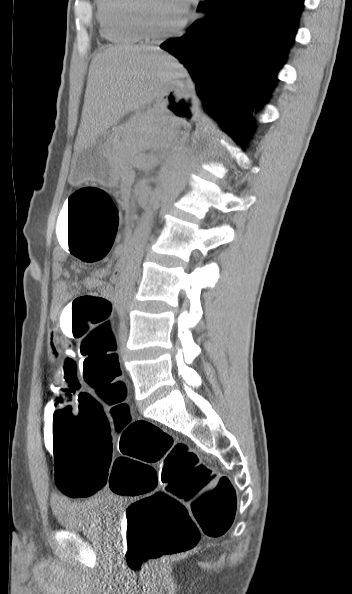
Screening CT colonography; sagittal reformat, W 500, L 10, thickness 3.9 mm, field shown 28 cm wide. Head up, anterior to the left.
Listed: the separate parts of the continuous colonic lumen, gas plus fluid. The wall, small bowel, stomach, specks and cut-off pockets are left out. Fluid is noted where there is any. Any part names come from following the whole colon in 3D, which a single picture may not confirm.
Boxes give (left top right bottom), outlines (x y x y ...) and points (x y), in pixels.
The fluid lies against the anterior wall of the bowel, so the patient is prone.
The plane lies 1 cm left of the midline. 11 separate pieces of colon lumen.
| Part | Place | Width | Content |
| --- | --- | --- | --- |
| cecum | (45 393 111 496) | 4.5 cm | about 10% fluid, contrast-tagged, about 1130 HU, up to 9 mm deep, fluid at (45 402 55 453) |
| transverse colon | (57 188 117 261) | 4.6 cm | fluid fills about 15%, contrast-tagged, about 1140 HU, up to 11 mm deep, fluid at (57 202 70 252) |
| sigmoid colon | outline (81 297 101 298 109 303 110 311 103 319 96 322 93 322 92 318 88 318 84 323 84 331 78 336 71 337 62 330 60 317 69 302) | 2.0 cm | about 25% fluid, contrast-tagged, about 1380 HU, up to 12 mm deep, fluid at (60 302 74 337) |
| sigmoid colon | outline (104 324 107 325 114 343 114 348 107 349 104 353 106 355 116 354 120 372 107 384 120 382 125 391 123 398 114 403 109 403 98 388 84 377 84 360 90 355 79 354 84 341) | 2.5 cm | gas-filled; some tagged residue lies along the wall |
| sigmoid colon | (110 458 156 495) | 2.7 cm | gas |
| sigmoid colon | (112 405 129 428) | 1.1 cm | gas |
| sigmoid colon | (120 421 171 461) | 2.8 cm | gas |
| rectum | (122 494 199 567) | 4.5 cm | under 5% fluid, tagged (1240 HU), up to 5 mm deep, fluid at (122 513 128 533) |
| sigmoid colon | outline (184 454 192 454 197 460 188 470 189 472 200 466 209 472 195 489 184 496 179 496 167 489 173 481 163 481 162 472 173 458) | 1.8 cm | gas |
| sigmoid colon | (166 444 185 459) | 0.5 cm | gas |
| rectosigmoid region | outline (222 477 227 479 234 492 234 513 226 530 217 536 212 536 204 531 193 512 192 505 217 489 222 484 220 481) | 2.9 cm | gas |